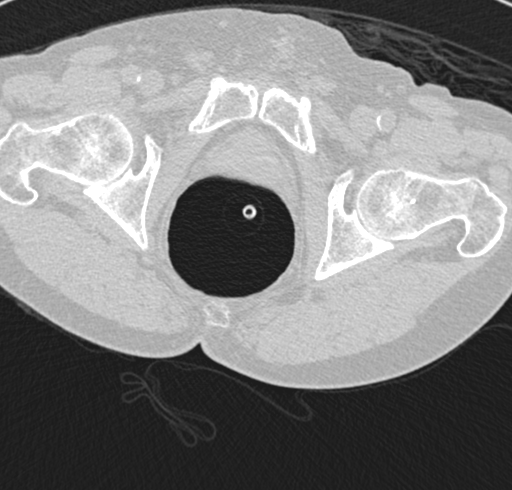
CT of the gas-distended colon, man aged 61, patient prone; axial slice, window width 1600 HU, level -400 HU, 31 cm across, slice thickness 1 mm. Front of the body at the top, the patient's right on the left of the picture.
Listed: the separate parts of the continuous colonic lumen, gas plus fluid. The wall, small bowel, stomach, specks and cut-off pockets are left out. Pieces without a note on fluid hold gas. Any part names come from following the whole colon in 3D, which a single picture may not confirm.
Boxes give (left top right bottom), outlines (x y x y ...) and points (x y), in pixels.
Height: about 17 cm below the iliac crests. Colon lumen: one piece.
1. Rectum: (168 178 293 296); 7.0 cm wide.